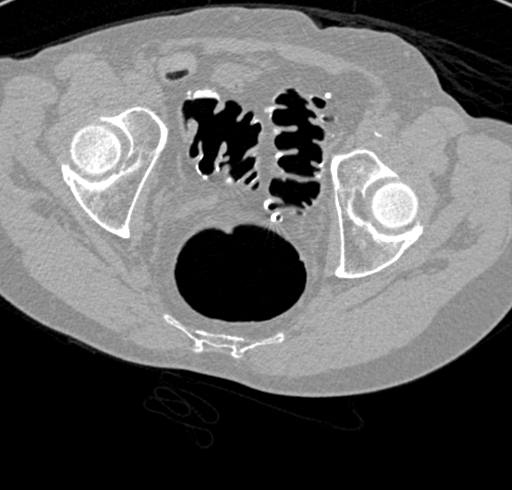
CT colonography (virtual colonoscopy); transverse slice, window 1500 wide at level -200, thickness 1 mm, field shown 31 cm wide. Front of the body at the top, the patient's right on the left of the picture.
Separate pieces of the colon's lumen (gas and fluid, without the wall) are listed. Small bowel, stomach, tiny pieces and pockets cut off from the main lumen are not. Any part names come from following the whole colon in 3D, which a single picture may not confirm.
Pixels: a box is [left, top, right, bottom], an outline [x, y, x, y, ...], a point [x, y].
Position: prone (lying on the front), as the fluid layers on the front side.
The slice lies about 13 cm below the top of the iliac crests. Colon lumen: 4 pieces.
Rectum, near the midline, at [175, 226, 305, 320]: 5.4 cm wide, gas-filled, no fluid. Sigmoid colon, on the patient's right, at outline [202, 90, 211, 90, 218, 96, 213, 115, 223, 111, 226, 102, 232, 101, 241, 109, 235, 117, 236, 122, 251, 112, 249, 125, 259, 124, 256, 143, 247, 148, 241, 157, 242, 161, 253, 158, 253, 164, 237, 179, 230, 173, 232, 167, 227, 162, 230, 156, 224, 155, 228, 149, 225, 140, 220, 142, 209, 173, 203, 173, 199, 168, 204, 156, 201, 139, 196, 144, 197, 154, 190, 154, 199, 123, 192, 116, 186, 119, 183, 107, 188, 93]: 1.8 cm wide, about 5% fluid, contrast-tagged, about 590 HU, up to 7 mm deep, fluid at [185, 90, 218, 100]. Sigmoid colon, near the midline, at outline [273, 179, 280, 180, 282, 182, 292, 180, 301, 184, 316, 182, 319, 185, 318, 192, 315, 197, 309, 198, 310, 204, 302, 200, 300, 203, 303, 207, 293, 203, 286, 203, 280, 196, 270, 192, 269, 188]: 1.3 cm wide, filled with gas. Sigmoid colon, near the midline, at outline [290, 89, 306, 102, 304, 107, 315, 116, 308, 116, 307, 121, 322, 130, 321, 139, 311, 139, 321, 152, 320, 162, 313, 159, 309, 161, 309, 164, 317, 169, 312, 175, 286, 171, 278, 163, 281, 157, 297, 155, 299, 152, 297, 147, 278, 148, 275, 144, 276, 137, 282, 132, 298, 130, 296, 124, 277, 124, 272, 118, 275, 110, 288, 108, 284, 103, 277, 103, 276, 99, 282, 94, 287, 94]: 1.3 cm wide, gas-filled; some tagged residue lies along the wall.